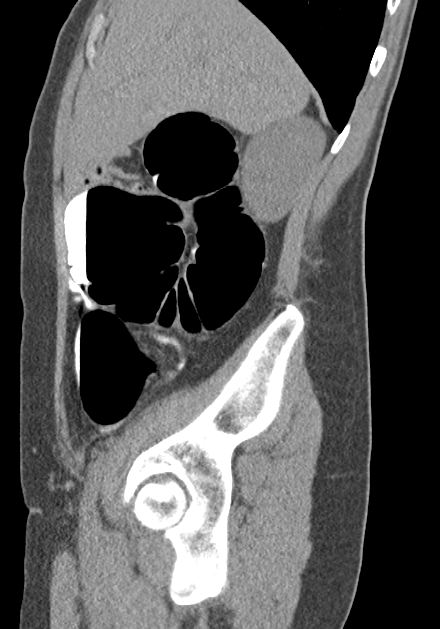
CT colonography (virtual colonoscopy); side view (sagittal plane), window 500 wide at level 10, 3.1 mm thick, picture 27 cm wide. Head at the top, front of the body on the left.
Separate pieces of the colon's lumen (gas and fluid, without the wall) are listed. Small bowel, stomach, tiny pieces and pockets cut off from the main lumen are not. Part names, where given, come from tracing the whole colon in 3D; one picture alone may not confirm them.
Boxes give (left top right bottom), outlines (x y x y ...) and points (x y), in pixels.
Position: prone (face down), as the fluid layers on the front side.
The plane lies 7 cm right of the midline. 6 separate pieces of colon lumen.
1. Ascending colon near the cecum: (64 186 183 320); 5.7 cm wide; fluid fills about 15%, tagged (620 HU), up to 17 mm deep, fluid at (64 190 91 283).
2. Transverse colon: (75 311 151 422); 4.0 cm wide; 5% of it is fluid, tagged (390 HU), up to 4 mm deep, fluid at (75 324 81 377).
3. Right colic (hepatic) flexure: (145 113 236 198); 4.3 cm wide; gas-filled, no fluid.
4. Ascending colon: (161 292 174 323); 0.7 cm wide; no fluid.
5. Ascending colon: outline (181 280 184 285 187 299 191 305 198 324 198 328 196 328 195 330 187 328 183 325 182 322 179 302 179 285); 0.9 cm wide; no fluid.
6. Ascending colon near the right colic (hepatic) flexure: (188 188 262 326); 3.8 cm wide; almost all gas.